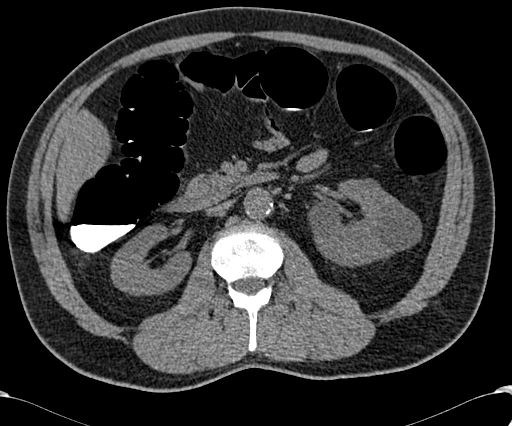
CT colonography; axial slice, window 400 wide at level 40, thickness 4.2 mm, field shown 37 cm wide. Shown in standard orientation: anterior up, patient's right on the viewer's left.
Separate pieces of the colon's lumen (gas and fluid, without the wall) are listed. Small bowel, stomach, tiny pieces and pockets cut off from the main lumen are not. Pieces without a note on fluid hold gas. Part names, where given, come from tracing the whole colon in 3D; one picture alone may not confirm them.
Boxes give (left top right bottom), outlines (x y x y ...) and points (x y), in pixels.
Patient supine (face up): fluid settles along the posterior wall.
The slice lies about 7 cm above the iliac crests. 4 separate pieces of colon lumen.
Transverse colon running into the hepatic flexure, on the patient's right, at outline (160 62 174 71 172 82 182 86 176 92 185 92 191 103 187 116 175 116 186 121 183 142 167 144 182 157 178 170 167 170 175 175 176 188 144 216 136 214 125 233 85 250 72 236 81 192 90 181 100 192 97 175 106 167 117 166 128 180 123 162 143 163 142 154 124 150 136 140 120 140 117 126 123 109 137 109 123 104 127 84 134 76 144 80 141 69): 3.7 cm wide, fluid fills about 10%, tagged (970 HU), up to 21 mm deep, fluid at (72 222 133 250). Transverse colon, on the patient's left, at (260 49 326 106): 4.0 cm wide. Transverse colon, on the patient's left, at (338 66 394 128): 3.8 cm wide. Descending colon, on the patient's left, at (396 118 444 170): 3.2 cm wide.